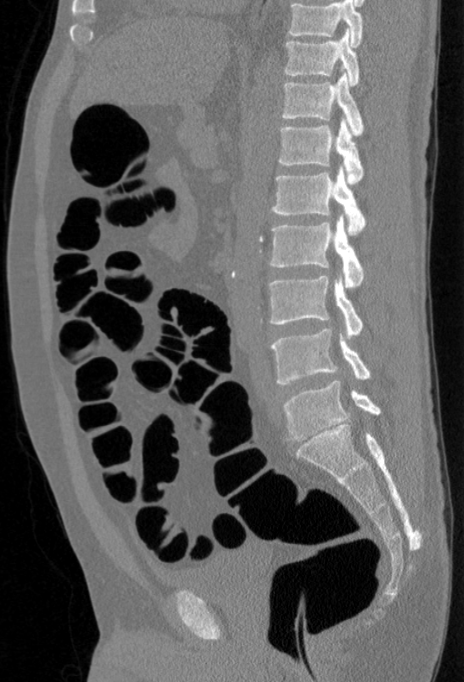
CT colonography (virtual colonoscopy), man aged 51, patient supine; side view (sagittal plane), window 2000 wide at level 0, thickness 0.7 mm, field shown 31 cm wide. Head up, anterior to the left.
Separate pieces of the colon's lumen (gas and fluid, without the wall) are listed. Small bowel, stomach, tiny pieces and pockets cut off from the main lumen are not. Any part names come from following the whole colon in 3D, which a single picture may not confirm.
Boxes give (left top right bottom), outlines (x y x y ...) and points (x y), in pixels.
The plane lies in the midline. 5 separate pieces of colon lumen.
1. Transverse colon: (71 105 148 186); 4.3 cm wide; filled with gas.
2. Sigmoid colon: (200 382 250 455); 2.6 cm wide; filled with gas.
3. Sigmoid colon: outline (252 449 258 450 265 458 263 466 230 492 224 495 221 494 218 491 215 480 215 465 217 462 223 458); 2.0 cm wide; no fluid.
4. Upper rectum or lowest sigmoid colon: outline (270 470 291 481 296 506 310 492 319 490 344 508 357 529 316 543 258 536 240 513 240 503 232 506 229 500); 3.6 cm wide; filled with gas.
5. Rectum: outline (362 539 378 550 373 574 376 588 368 605 314 633 309 631 306 593 301 591 291 628 297 656 273 645 269 639 270 596 276 572 325 549); 4.7 cm wide; gas-filled, no fluid.